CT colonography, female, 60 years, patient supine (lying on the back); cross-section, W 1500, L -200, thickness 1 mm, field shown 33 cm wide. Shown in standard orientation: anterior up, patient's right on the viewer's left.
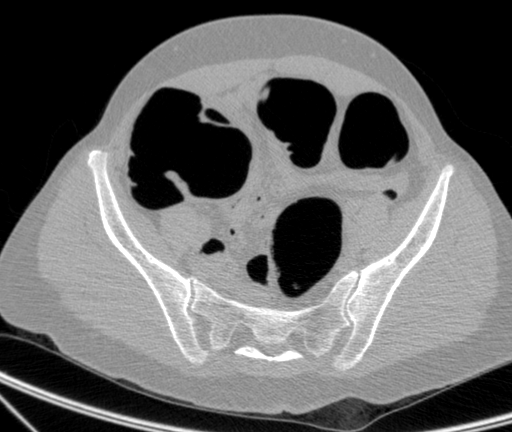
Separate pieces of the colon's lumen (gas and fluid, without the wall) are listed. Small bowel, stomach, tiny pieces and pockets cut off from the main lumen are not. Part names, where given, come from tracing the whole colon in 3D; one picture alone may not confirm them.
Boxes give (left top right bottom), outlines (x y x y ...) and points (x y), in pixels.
Height: about 6 cm below the top of the iliac crests. 5 separate pieces of colon lumen.
| Part | Side | Place | Width | Content |
| --- | --- | --- | --- | --- |
| cecum near the ascending colon | on the patient's right | (129 88 250 208) | 4.3 cm | filled with gas |
| cecum | on the patient's right | (206 110 226 122) | 0.5 cm | no fluid |
| transverse colon | on the patient's left | (258 79 335 166) | 4.1 cm | gas only |
| sigmoid colon near the rectum | on the patient's left | (273 198 340 296) | 4.2 cm | no fluid |
| transverse colon | on the patient's left | (339 93 407 167) | 3.8 cm | filled with gas |
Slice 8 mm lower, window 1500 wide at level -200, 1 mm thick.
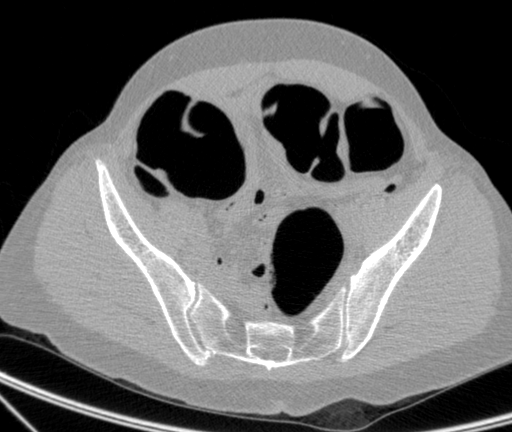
5 separate pieces of colon lumen.
| Part | Side | Place | Width | Content |
| --- | --- | --- | --- | --- |
| ascending colon near the cecum | on the patient's right | outline (137 167 139 167 158 181 163 187 163 191 165 193 163 192 157 195 153 192 146 190 135 171 135 168) | 0.9 cm | no fluid |
| cecum | on the patient's right | (137 91 244 198) | 4.0 cm | no fluid |
| transverse colon | on the patient's left | outline (277 85 300 85 324 96 328 107 318 121 321 138 332 115 336 114 338 137 334 152 342 167 338 179 313 176 321 159 318 155 306 171 297 170 289 161 283 143 265 125 264 119 275 114 278 102 264 107 263 100) | 2.9 cm | gas only |
| sigmoid colon near the rectum | on the patient's left | (272 208 342 314) | 4.3 cm | gas-filled, no fluid |
| transverse colon | on the patient's left | (345 102 402 171) | 3.3 cm | no fluid |
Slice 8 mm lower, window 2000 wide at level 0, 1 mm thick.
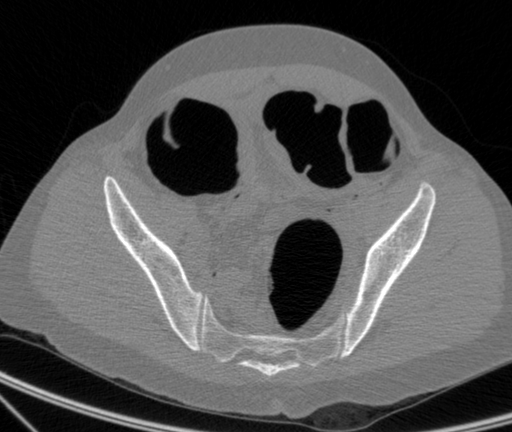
Colon lumen: 4 pieces.
| Part | Side | Place | Width | Content |
| --- | --- | --- | --- | --- |
| cecum | on the patient's right | (147 99 237 194) | 3.8 cm | gas-filled, no fluid |
| transverse colon | on the patient's left | outline (291 91 311 95 316 114 326 105 340 110 336 138 350 177 344 184 336 187 316 183 308 176 310 163 301 171 296 170 289 151 277 137 276 128 267 126 264 118 267 103 274 96) | 3.2 cm | gas only |
| sigmoid colon near the rectum | on the patient's left | (270 220 341 328) | 4.2 cm | no fluid |
| transverse colon | on the patient's left | (347 101 390 171) | 2.7 cm | no fluid |